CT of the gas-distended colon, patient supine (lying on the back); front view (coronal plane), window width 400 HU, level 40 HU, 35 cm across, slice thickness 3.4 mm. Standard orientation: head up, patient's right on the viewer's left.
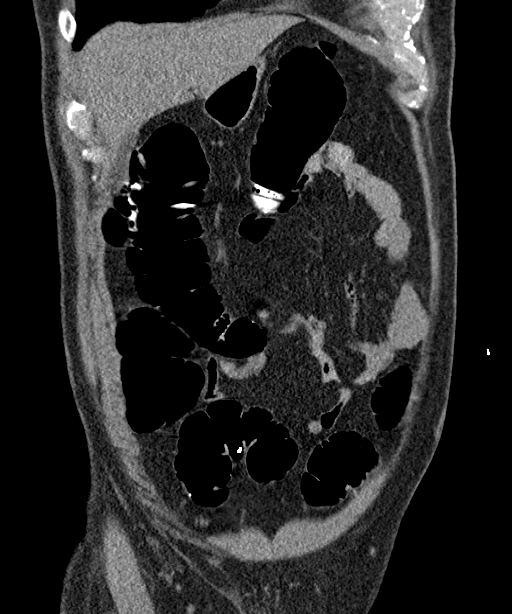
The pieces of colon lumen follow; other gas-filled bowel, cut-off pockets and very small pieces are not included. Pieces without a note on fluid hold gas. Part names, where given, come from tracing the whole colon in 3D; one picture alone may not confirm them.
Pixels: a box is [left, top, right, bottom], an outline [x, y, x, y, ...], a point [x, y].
Colon lumen: 8 pieces.
| Part | Side | Place | Width | Content |
| --- | --- | --- | --- | --- |
| ascending colon | on the patient's right | [104, 211, 124, 242] | 1.4 cm | gas |
| ascending colon near the cecum | on the patient's right | [118, 311, 202, 430] | 4.1 cm | gas |
| transverse colon near the hepatic flexure | on the patient's right | outline [191, 189, 199, 191, 196, 201, 177, 201, 159, 208, 187, 211, 166, 221, 183, 221, 191, 216, 199, 229, 198, 235, 178, 241, 183, 244, 198, 239, 204, 246, 206, 259, 201, 264, 208, 268, 208, 280, 184, 291, 191, 295, 209, 286, 219, 298, 221, 311, 208, 327, 220, 319, 227, 320, 227, 324, 216, 341, 225, 343, 228, 330, 238, 320, 255, 325, 264, 340, 254, 352, 238, 356, 213, 354, 211, 346, 140, 290, 137, 277, 147, 277, 149, 273, 136, 269, 129, 259, 130, 250, 145, 250, 136, 237, 142, 232, 140, 198, 149, 193] | 3.4 cm | gas, with bright residue at its wall |
| hepatic flexure | on the patient's right | [142, 125, 207, 186] | 3.6 cm | gas |
| sigmoid colon | near the midline | outline [216, 403, 237, 404, 240, 420, 251, 411, 266, 413, 267, 424, 283, 428, 286, 434, 282, 440, 293, 442, 296, 455, 289, 467, 260, 481, 248, 465, 248, 454, 259, 438, 254, 436, 247, 443, 244, 437, 239, 438, 235, 449, 239, 457, 233, 457, 224, 440, 218, 454, 229, 461, 228, 479, 223, 483, 215, 481, 209, 492, 223, 491, 225, 495, 221, 501, 210, 503, 195, 499, 180, 478, 176, 462, 181, 452, 179, 442, 186, 438, 181, 434, 186, 420, 201, 412, 211, 420, 208, 409] | 3.0 cm | gas, with bright residue at its wall |
| transverse colon near the left colic (splenic) flexure | on the patient's left | outline [302, 49, 316, 49, 330, 63, 340, 78, 344, 102, 326, 138, 306, 156, 293, 182, 281, 190, 276, 206, 263, 211, 254, 200, 258, 192, 254, 186, 270, 187, 254, 180, 252, 159, 268, 110, 274, 106, 269, 99, 271, 78, 275, 72, 285, 70, 281, 62, 286, 55] | 4.7 cm | 5% of it is fluid, tagged bright, near 860 HU, fluid at [253, 186, 281, 211] |
| sigmoid colon | on the patient's left | outline [339, 433, 359, 435, 358, 450, 361, 453, 366, 440, 372, 448, 374, 459, 363, 469, 357, 482, 353, 485, 348, 481, 344, 483, 342, 494, 336, 494, 334, 500, 311, 501, 303, 492, 304, 476, 306, 474, 320, 484, 322, 482, 309, 469, 311, 456, 317, 446, 323, 449, 323, 442, 329, 445, 330, 438] | 2.8 cm | gas |
| sigmoid colon | on the patient's left | [373, 375, 407, 425] | 1.8 cm | gas |